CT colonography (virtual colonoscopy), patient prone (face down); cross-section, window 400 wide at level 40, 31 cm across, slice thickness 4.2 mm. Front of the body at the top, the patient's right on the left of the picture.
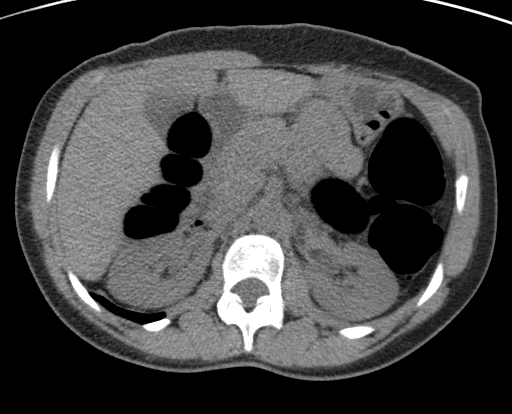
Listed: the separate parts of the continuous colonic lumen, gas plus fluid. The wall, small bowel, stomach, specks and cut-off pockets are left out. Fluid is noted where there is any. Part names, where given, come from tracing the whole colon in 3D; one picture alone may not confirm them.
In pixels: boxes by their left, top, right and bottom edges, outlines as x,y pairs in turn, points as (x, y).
Height: about 10 cm above the iliac crests. 7 separate pieces of colon lumen.
Hepatic flexure, on the patient's right, at (l=128, t=208, r=175, b=236): 1.6 cm wide. Hepatic flexure, on the patient's right, at (l=147, t=188, r=185, b=209): 1.2 cm wide. Hepatic flexure, on the patient's right, at (l=165, t=157, r=198, b=184): 1.5 cm wide. Transverse colon near the hepatic flexure, on the patient's right, at (l=171, t=117, r=207, b=155): 2.0 cm wide. Sigmoid colon, on the patient's left, at (l=320, t=188, r=363, b=229): 1.9 cm wide. Splenic flexure, on the patient's left, at (l=370, t=122, r=442, b=202): 3.8 cm wide. Descending colon near the splenic flexure, on the patient's left, at (l=372, t=207, r=440, b=270): 3.2 cm wide.